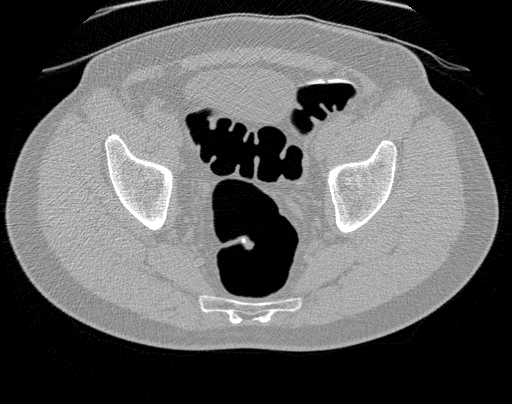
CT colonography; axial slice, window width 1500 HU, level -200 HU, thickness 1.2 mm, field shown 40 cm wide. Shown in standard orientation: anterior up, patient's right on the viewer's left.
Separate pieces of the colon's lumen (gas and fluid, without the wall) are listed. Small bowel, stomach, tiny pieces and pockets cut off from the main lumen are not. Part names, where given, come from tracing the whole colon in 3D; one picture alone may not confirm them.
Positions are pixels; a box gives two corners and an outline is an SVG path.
Patient prone (lying on the front): fluid settles along the anterior wall.
The slice lies about 11 cm below the top of the iliac crests. The open lumen of the colon shows in 3 places.
Sigmoid colon, near the midline, at outline M205 111L209 113L205 119L210 130H215L222 118L230 120L229 132L236 123L242 124L246 129L242 137L244 143L252 133V141L258 145V131L264 127L280 131L285 142L278 157L283 160L290 146L297 147L302 155L300 175L291 179L281 173L275 180H262L258 178L260 157L257 154L252 159L251 177L241 175L239 163L230 173L213 172L211 164L217 156L213 154L206 162L202 159L201 145L193 139L186 120L189 114Z: 2.4 cm wide, gas-filled, no fluid. Rectum near the sigmoid colon, near the midline, at x1=213 y1=180 x2=297 y2=296: 4.0 cm wide, no fluid. Sigmoid colon, on the patient's left, at outline M319 79H345L351 82L354 93L346 100L341 109H337L334 103L331 106V111L323 102H319L318 106L326 114L324 118L320 119L309 115L308 118L312 126L308 131L301 132L292 119L295 110L301 111L304 108L298 101V91L303 88L302 84Z: 2.0 cm wide, 10% of it is fluid, contrast-tagged, about 430 HU, up to 7 mm deep, fluid at x1=302 y1=79 x2=350 y2=87.